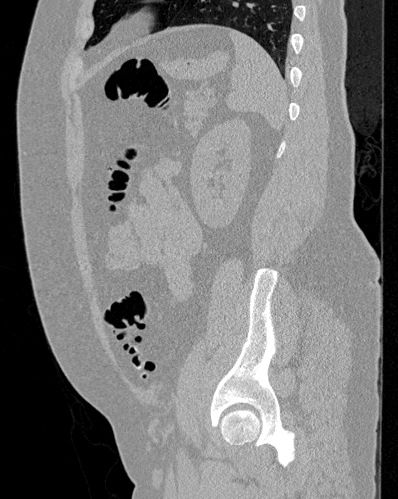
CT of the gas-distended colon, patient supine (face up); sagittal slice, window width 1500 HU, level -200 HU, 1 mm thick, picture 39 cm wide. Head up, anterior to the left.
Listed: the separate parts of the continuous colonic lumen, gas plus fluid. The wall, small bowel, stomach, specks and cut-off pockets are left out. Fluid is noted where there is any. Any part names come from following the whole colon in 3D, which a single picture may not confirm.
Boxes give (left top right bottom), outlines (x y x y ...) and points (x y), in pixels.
The plane lies 8 cm left of the midline. The open lumen of the colon shows in 7 places.
1. Left colic (splenic) flexure: outline (132 59 136 61 136 69 141 66 142 60 150 61 166 85 165 96 154 106 149 106 145 101 148 92 138 96 139 92 137 91 124 98 122 97 122 90 117 84 116 98 111 99 106 94 105 85 108 79 126 61); 2.5 cm wide.
2. Junction of the sigmoid and descending colon: outline (132 292 139 293 144 306 142 317 140 318 139 314 134 314 133 319 139 324 144 324 144 327 139 328 134 322 130 324 126 318 122 318 120 320 125 327 115 327 112 323 105 319 106 311 111 310 111 306 114 302 121 303 123 299 125 300 126 297 129 297); 1.9 cm wide.
3. Descending colon: (109 170 127 189); 1.2 cm wide.
4. Descending colon: (109 193 123 201); 0.7 cm wide.
5. Descending colon: (118 161 128 168); 0.6 cm wide.
6. Descending colon: (126 150 135 158); 0.6 cm wide.
7. Sigmoid colon: (145 361 154 370); 0.8 cm wide.